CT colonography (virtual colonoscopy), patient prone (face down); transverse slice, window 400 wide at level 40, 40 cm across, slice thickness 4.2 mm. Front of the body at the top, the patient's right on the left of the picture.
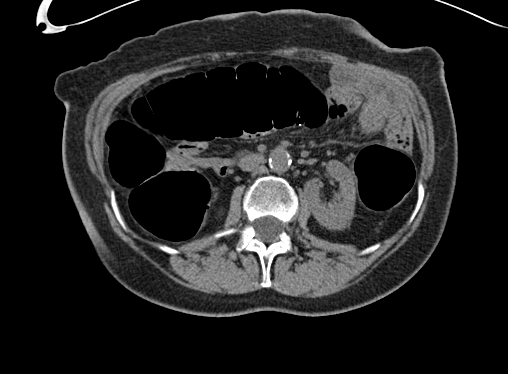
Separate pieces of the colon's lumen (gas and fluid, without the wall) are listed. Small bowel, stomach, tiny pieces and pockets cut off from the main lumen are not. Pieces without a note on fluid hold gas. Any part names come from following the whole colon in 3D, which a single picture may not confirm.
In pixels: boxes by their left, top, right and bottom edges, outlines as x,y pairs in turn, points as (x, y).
The slice lies about 7 cm above the top of the iliac crests. 5 separate pieces of colon lumen.
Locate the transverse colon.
On the patient's right, (l=107, t=123, r=162, b=184), 3.7 cm wide; on the patient's right, outline (141,100,145,101,158,129,149,123,144,123,135,115,135,104), 1.2 cm wide; across the midline, (l=149, t=64, r=326, b=143), 4.7 cm wide, a little fluid, up to 4 mm deep, fluid at (l=193, t=139, r=205, b=143).
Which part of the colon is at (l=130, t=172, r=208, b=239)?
Ascending colon, 4.7 cm wide.
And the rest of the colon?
Descending colon, on the patient's left, (l=355, t=146, r=413, b=208), 3.7 cm wide.